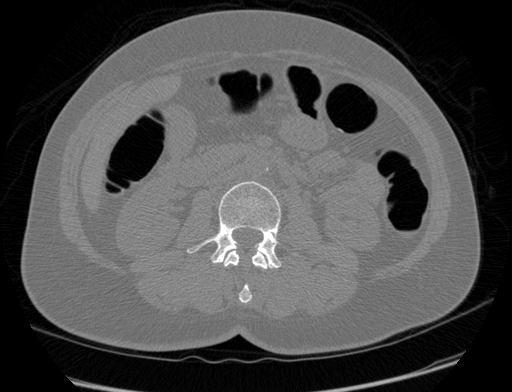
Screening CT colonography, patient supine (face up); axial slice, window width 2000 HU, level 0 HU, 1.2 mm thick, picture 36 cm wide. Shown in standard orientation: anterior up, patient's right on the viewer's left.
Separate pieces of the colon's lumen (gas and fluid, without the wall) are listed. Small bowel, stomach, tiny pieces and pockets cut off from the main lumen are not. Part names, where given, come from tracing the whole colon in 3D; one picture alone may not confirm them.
Boxes give (left top right bottom), outlines (x y x y ...) and points (x y), in pixels.
Height: about 6 cm above the top of the iliac crests. The open lumen of the colon shows in 5 places.
| Part | Side | Place | Width | Content |
| --- | --- | --- | --- | --- |
| hepatic flexure | on the patient's right | outline (143 117 162 127 162 148 150 169 137 180 126 178 128 185 125 187 108 177 108 170 112 170 109 162 111 154 126 130 136 126) | 3.0 cm | gas-filled, no fluid |
| transverse colon | near the midline | (220 71 258 109) | 2.0 cm | no fluid |
| transverse colon | near the midline | (261 75 271 92) | 0.7 cm | filled with gas |
| transverse colon | on the patient's left | (326 84 376 132) | 3.0 cm | gas only |
| descending colon | on the patient's left | outline (388 152 395 152 408 160 426 190 426 204 416 228 396 228 389 218 389 212 394 205 393 201 387 200 394 184 389 181 395 172 392 171 385 176 378 168 379 161) | 2.4 cm | no fluid |